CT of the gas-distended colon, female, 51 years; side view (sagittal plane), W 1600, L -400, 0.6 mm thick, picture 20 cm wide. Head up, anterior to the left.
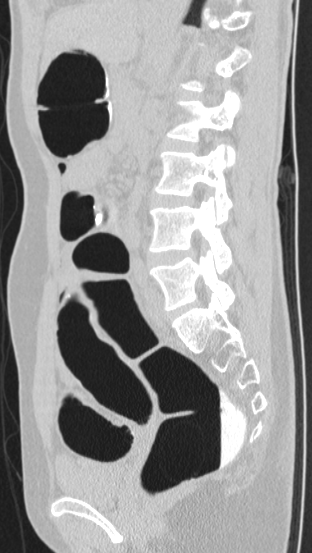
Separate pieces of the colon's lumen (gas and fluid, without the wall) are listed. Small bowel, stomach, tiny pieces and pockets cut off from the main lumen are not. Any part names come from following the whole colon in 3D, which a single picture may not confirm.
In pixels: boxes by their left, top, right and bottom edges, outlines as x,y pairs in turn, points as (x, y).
The fluid lies against the posterior wall of the bowel, so the patient is supine.
The plane lies 2 cm left of the midline. Colon lumen: 7 pieces.
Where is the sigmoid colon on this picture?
Outline (69,301,84,307,95,336,113,349,145,389,151,407,144,423,101,404,66,364,57,333,60,311), 2.8 cm wide, no fluid; outline (68,397,89,407,113,426,126,426,125,432,129,431,132,437,128,450,117,459,107,461,93,459,73,450,65,442,59,424,60,410), 2.7 cm wide, filled with gas; (l=73, t=233, r=128, b=273), 2.3 cm wide, no fluid; outline (110,280,125,280,129,285,136,308,157,339,155,345,135,357,126,354,102,327,95,302,84,287,84,283), 2.5 cm wide, gas only.
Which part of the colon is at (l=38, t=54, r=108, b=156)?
Transverse colon near the splenic flexure, 3.5 cm wide, a little fluid, tagged bright, near 410 HU, up to 4 mm deep, fluid at (l=103, t=78, r=108, b=98).
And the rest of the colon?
Transverse colon, (l=61, t=192, r=101, b=240), 2.1 cm wide, about 5% fluid, tagged bright, near 1310 HU, up to 5 mm deep, fluid at (l=94, t=215, r=101, b=224).
Rectum near the sigmoid colon, outline (162,347,193,362,218,392,224,390,245,413,248,428,245,444,224,468,190,476,152,492,144,487,141,476,160,426,166,420,195,412,161,410,158,393,140,364), 3.8 cm wide, about 15% fluid, tagged bright, near 430 HU, up to 21 mm deep, fluid at (l=216, t=389, r=248, b=469).